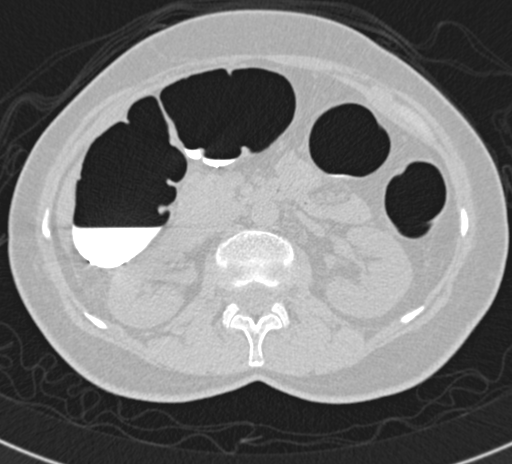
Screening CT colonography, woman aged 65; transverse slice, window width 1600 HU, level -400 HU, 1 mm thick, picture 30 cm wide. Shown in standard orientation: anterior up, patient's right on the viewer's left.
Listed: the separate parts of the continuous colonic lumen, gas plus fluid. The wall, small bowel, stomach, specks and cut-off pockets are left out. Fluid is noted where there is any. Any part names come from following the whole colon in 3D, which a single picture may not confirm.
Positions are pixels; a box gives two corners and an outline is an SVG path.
The fluid lies against the back wall of the bowel, so the patient is supine (face up).
Height: about 9 cm above the top of the iliac crests. 4 separate pieces of colon lumen.
1. Hepatic flexure, on the patient's right: outline M146 97L156 100L168 143L183 156L185 170L176 181L165 179L175 189V195L167 204L156 207L159 215L167 212L168 216L145 247L117 266L100 267L87 260L74 243L77 184L91 145L117 123L128 124L129 110Z; 4.9 cm wide; 20% of it is fluid, tagged (1070 HU), up to 26 mm deep, fluid at x1=73 y1=224 x2=161 y2=268.
2. Transverse colon, near the midline: x1=160 y1=69 x2=294 y2=166; 4.8 cm wide; about 5% fluid, tagged bright, near 1040 HU, fluid at x1=186 y1=147 x2=234 y2=166.
3. Transverse colon, on the patient's left: x1=310 y1=104 x2=389 y2=175; 4.0 cm wide.
4. Descending colon, on the patient's left: x1=386 y1=162 x2=444 y2=236; 3.1 cm wide.